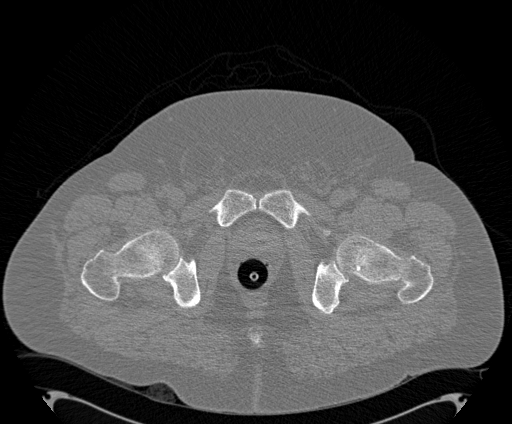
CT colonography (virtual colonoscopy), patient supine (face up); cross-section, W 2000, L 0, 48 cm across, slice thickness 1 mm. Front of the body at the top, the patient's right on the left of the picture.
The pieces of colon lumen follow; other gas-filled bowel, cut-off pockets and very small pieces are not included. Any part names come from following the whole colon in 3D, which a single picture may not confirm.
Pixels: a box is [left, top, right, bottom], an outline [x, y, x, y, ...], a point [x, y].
Height: about 17 cm below the iliac crests. The open lumen of the colon shows in one place.
1. Rectum, near the midline: outline [249, 260, 259, 261, 265, 267, 266, 270, 265, 280, 259, 286, 254, 288, 248, 288, 243, 285, 238, 275, 240, 266, 245, 262, 249, 262]; 2.5 cm wide; no fluid.